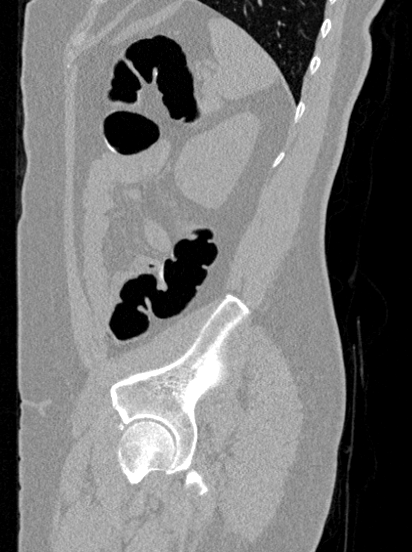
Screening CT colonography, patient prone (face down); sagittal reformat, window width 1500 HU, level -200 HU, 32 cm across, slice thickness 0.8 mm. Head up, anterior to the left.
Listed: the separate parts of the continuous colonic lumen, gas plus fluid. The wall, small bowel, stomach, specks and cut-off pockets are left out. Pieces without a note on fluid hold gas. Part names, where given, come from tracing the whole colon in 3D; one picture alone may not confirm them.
Boxes give (left top right bottom), outlines (x y x y ...) and points (x y), in pixels.
The plane lies 7 cm left of the midline. The open lumen of the colon shows in 4 places.
Transverse colon at (104 112 158 154): 3.1 cm wide, gas-filled; some tagged residue lies along the wall. Splenic flexure at outline (121 60 136 77 140 86 134 91 136 98 133 101 126 101 118 98 112 99 109 93 113 88 112 80 115 77 115 68): 1.9 cm wide. Descending colon near the sigmoid colon at outline (205 229 211 233 206 242 214 245 216 253 209 264 200 265 206 272 200 284 194 286 194 295 178 312 165 318 155 314 151 300 145 295 146 307 138 304 136 309 146 315 146 329 128 338 118 338 110 322 117 304 123 302 120 293 124 285 142 274 151 274 155 288 165 292 168 289 164 277 166 260 175 262 175 246 182 240 196 240 199 236 196 231): 2.5 cm wide, gas-filled; some tagged residue lies along the wall. Descending colon running into the splenic flexure at outline (157 36 172 40 184 55 184 66 191 75 195 101 196 115 192 120 186 121 185 116 176 119 171 117 163 100 164 94 158 87 159 72 156 66 151 69 151 80 148 82 126 56 132 44): 2.6 cm wide.